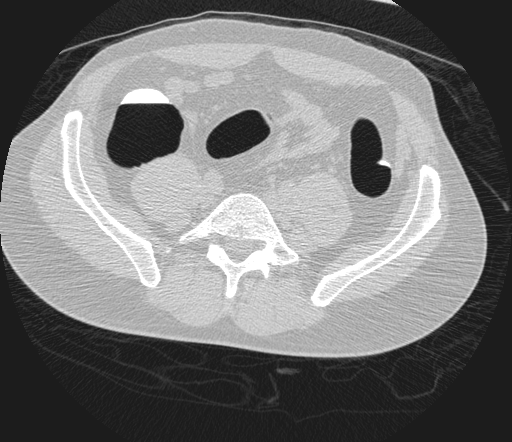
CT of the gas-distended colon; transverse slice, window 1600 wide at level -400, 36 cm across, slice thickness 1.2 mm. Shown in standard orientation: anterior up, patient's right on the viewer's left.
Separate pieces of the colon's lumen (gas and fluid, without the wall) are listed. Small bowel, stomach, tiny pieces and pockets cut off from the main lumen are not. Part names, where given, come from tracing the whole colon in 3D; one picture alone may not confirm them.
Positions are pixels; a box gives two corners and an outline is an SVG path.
Position: prone, as the fluid layers on the front side.
Level: about 3 cm below the iliac crests. The open lumen of the colon shows in 3 places.
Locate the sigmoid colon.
Near the midline, x1=207 y1=110 x2=268 y2=158, 2.5 cm wide, gas-filled, no fluid.
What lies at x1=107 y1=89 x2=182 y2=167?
Cecum, 4.6 cm wide, fluid fills about 15%, tagged (1200 HU), up to 12 mm deep, fluid at x1=122 y1=89 x2=170 y2=105.
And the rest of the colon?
Junction of the sigmoid and descending colon, on the patient's left, x1=351 y1=120 x2=390 y2=196, 2.3 cm wide, gas, with bright residue at its wall.